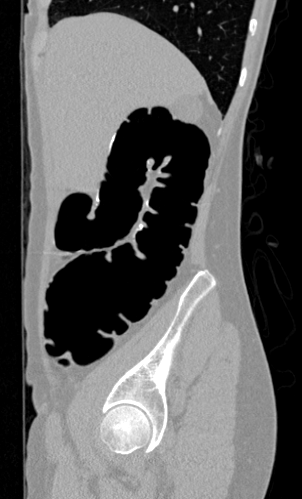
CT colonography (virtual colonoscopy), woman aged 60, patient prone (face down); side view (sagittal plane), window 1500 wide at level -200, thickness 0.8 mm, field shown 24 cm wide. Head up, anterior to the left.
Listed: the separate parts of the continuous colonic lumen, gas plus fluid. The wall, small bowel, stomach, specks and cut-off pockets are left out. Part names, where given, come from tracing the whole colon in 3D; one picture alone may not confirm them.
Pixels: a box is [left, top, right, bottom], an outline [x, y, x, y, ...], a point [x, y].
The plane lies 8 cm right of the midline. One piece of colon lumen.
| Part | Place | Width | Content |
| --- | --- | --- | --- |
| transverse colon, hepatic flexure and cecum, joined on this picture | outline [158, 107, 172, 120, 201, 130, 209, 147, 202, 192, 189, 203, 196, 215, 183, 224, 190, 236, 186, 247, 178, 245, 182, 258, 176, 272, 164, 281, 163, 293, 148, 302, 143, 317, 131, 321, 117, 314, 127, 326, 123, 332, 96, 330, 112, 340, 102, 356, 79, 364, 69, 349, 50, 355, 46, 344, 55, 342, 45, 336, 44, 311, 57, 273, 82, 254, 104, 251, 111, 262, 112, 250, 126, 243, 136, 257, 147, 258, 136, 235, 148, 227, 146, 212, 159, 213, 149, 202, 154, 188, 166, 187, 157, 178, 171, 175, 161, 170, 170, 154, 155, 169, 155, 160, 146, 159, 145, 179, 136, 189, 140, 209, 128, 233, 112, 245, 60, 249, 55, 227, 72, 194, 88, 196, 85, 217, 96, 217, 117, 131, 134, 111, 143, 108, 150, 115] | 5.6 cm | gas-filled; some tagged residue lies along the wall |